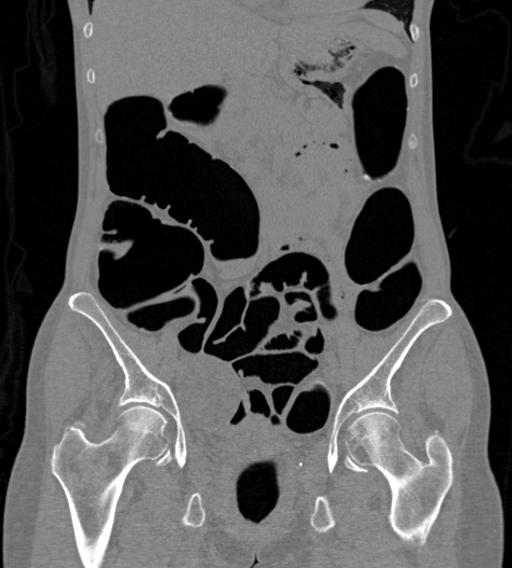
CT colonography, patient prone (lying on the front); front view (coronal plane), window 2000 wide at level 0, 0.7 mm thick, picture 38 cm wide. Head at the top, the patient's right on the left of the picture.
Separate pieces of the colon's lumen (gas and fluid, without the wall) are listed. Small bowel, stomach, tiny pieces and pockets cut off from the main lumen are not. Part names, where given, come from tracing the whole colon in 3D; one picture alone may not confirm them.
In pixels: boxes by their left, top, right and bottom edges, outlines as x,y pairs in turn, points as (x, y).
9 separate pieces of colon lumen.
1. Ascending colon running into the cecum, on the patient's right: (l=99, t=200, r=203, b=307); 4.7 cm wide; gas-filled, no fluid.
2. Transverse colon running into the hepatic flexure, on the patient's right: outline (142,96,160,102,165,126,155,135,157,140,173,131,210,155,211,160,228,165,244,181,258,211,257,244,250,256,217,258,211,250,214,240,205,239,197,226,191,226,191,218,181,222,172,217,170,204,162,208,156,202,146,202,144,194,134,198,110,189,105,115,114,102); 5.0 cm wide; filled with gas.
3. Cecum, on the patient's right: outline (185,297,193,302,193,307,190,312,166,320,158,329,151,330,139,327,128,318,129,314,144,307,184,299); 1.8 cm wide; gas-filled, no fluid.
4. Transverse colon, on the patient's right: (l=170, t=86, r=223, b=123); 2.3 cm wide; no fluid.
5. Rectum, near the midline: (l=237, t=463, r=277, b=522); 3.0 cm wide; filled with gas.
6. Sigmoid colon, on the patient's left: (l=287, t=389, r=329, b=432); 2.6 cm wide; filled with gas.
7. Transverse colon, on the patient's left: (l=345, t=188, r=413, b=284); 4.4 cm wide; no fluid.
8. Splenic flexure running into the transverse colon, on the patient's left: (l=353, t=67, r=406, b=177); 3.9 cm wide; no fluid.
9. Junction of the sigmoid and descending colon, on the patient's left: outline (409,263,414,264,417,269,420,288,406,312,381,329,372,330,361,326,355,316,359,294,364,290,380,291,381,283,386,277); 2.8 cm wide; filled with gas.